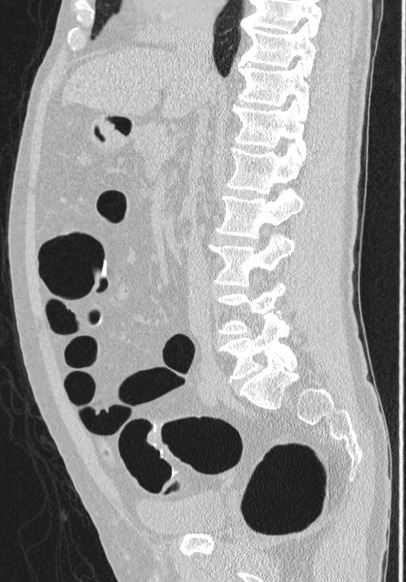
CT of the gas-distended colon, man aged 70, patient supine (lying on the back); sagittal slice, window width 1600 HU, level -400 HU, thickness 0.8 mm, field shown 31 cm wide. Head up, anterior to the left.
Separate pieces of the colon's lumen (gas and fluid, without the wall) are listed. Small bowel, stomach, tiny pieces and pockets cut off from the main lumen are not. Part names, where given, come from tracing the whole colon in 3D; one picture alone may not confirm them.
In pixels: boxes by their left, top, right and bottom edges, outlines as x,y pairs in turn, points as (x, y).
The plane lies 2 cm right of the midline. 5 separate pieces of colon lumen.
1. Transverse colon: (l=39, t=233, r=103, b=298); 4.1 cm wide; gas, with bright residue at its wall.
2. Transverse colon: (l=97, t=279, r=107, b=292); 0.6 cm wide; gas-filled, no fluid.
3. Sigmoid colon: outline (140,419,146,420,151,426,146,433,145,441,158,451,159,457,170,466,170,476,157,492,149,491,139,483,128,469,119,450,119,438,126,425); 2.6 cm wide; gas-filled; some tagged residue lies along the wall.
4. Sigmoid colon: (l=162, t=417, r=241, b=473); 4.2 cm wide; no fluid.
5. Rectum: (l=241, t=445, r=325, b=533); 5.8 cm wide; no fluid.